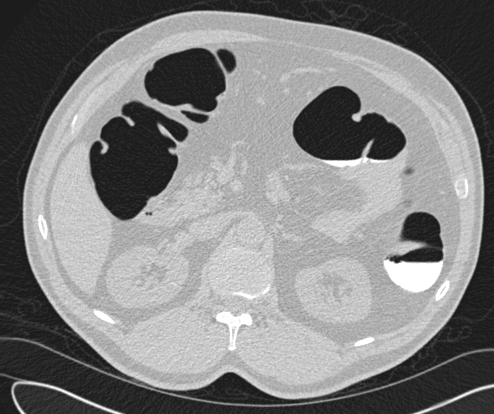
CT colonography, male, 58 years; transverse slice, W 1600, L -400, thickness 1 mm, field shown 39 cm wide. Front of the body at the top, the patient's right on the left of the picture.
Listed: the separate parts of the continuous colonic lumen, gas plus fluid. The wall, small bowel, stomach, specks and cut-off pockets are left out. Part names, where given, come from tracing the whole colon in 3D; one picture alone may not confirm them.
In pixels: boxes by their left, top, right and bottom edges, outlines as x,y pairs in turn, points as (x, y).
Patient supine (lying on the back): fluid settles along the posterior wall.
The slice lies about 10 cm above the iliac crests. Colon lumen: 6 pieces.
| Part | Side | Place | Width | Content |
| --- | --- | --- | --- | --- |
| right colic (hepatic) flexure running into the ascending colon | on the patient's right | outline (132,102,160,113,187,131,178,140,160,122,156,123,159,132,175,145,167,151,176,156,176,166,157,194,149,196,135,215,122,219,111,212,98,194,90,151,99,142,99,153,107,152,109,144,101,132,111,119,120,117,129,126,135,125,122,111) | 5.2 cm | gas-filled, no fluid |
| transverse colon near the right colic (hepatic) flexure | on the patient's right | (l=145, t=48, r=224, b=111) | 4.2 cm | gas-filled, no fluid |
| transverse colon near the right colic (hepatic) flexure | on the patient's right | (l=182, t=111, r=206, b=122) | 0.6 cm | gas only |
| transverse colon | near the midline | (l=218, t=50, r=234, b=70) | 0.9 cm | no fluid |
| splenic flexure running into the transverse colon | on the patient's left | outline (333,87,345,87,357,96,359,109,350,116,354,122,374,113,398,128,404,138,402,148,384,161,342,166,324,162,302,148,293,133,295,120,313,100) | 4.4 cm | 5% of it is fluid, tagged bright, near 580 HU, fluid at (l=323, t=156, r=374, b=166) |
| descending colon running into the splenic flexure | on the patient's left | outline (413,213,426,213,437,221,441,242,439,249,442,254,441,266,434,282,419,291,401,287,391,278,385,266,385,262,391,257,432,247,425,241,403,237,405,221) | 3.1 cm | 50% of it is fluid, tagged bright, near 700 HU, up to 26 mm deep, fluid at (l=385, t=259, r=441, b=291) |